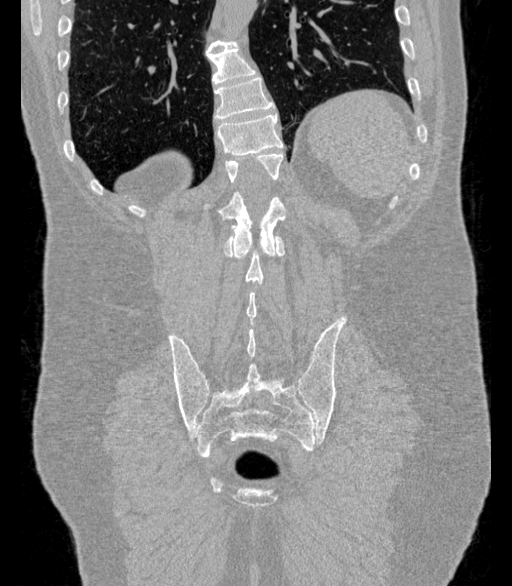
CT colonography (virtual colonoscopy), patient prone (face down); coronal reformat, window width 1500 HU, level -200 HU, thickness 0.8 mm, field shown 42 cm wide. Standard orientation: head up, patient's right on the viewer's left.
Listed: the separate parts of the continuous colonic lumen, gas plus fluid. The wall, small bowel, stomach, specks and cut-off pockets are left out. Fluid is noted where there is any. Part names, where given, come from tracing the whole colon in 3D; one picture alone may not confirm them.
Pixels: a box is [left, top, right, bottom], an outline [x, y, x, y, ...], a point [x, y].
Colon lumen: one piece.
| Part | Side | Place | Width |
| --- | --- | --- | --- |
| rectosigmoid region | near the midline | [236, 452, 277, 478] | 2.2 cm |